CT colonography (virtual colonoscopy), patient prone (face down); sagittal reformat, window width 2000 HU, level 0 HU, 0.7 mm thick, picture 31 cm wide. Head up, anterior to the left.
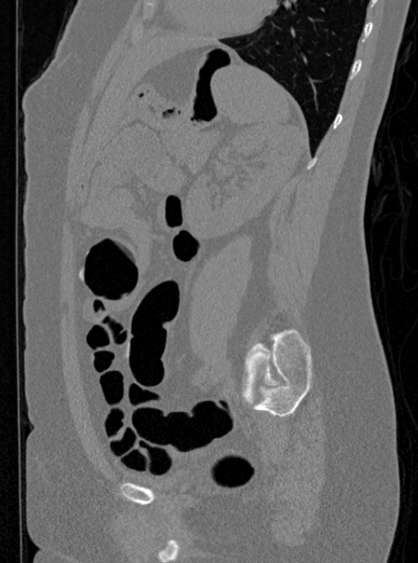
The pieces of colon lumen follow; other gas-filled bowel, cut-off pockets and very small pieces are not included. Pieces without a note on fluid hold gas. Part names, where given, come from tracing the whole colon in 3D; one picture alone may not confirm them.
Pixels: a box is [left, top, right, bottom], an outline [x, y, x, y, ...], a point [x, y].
The plane lies 5 cm left of the midline. The open lumen of the colon shows in 4 places.
1. Transverse colon: [85, 239, 137, 299]; 3.5 cm wide.
2. Sigmoid colon: [130, 282, 178, 385]; 2.5 cm wide; gas, with bright residue at its wall.
3. Sigmoid colon: outline [204, 401, 211, 401, 225, 411, 231, 427, 203, 446, 183, 451, 170, 442, 153, 442, 141, 436, 133, 424, 133, 414, 138, 409, 159, 410, 165, 417, 174, 412, 192, 417, 194, 408]; 2.5 cm wide.
4. Rectum: [214, 457, 253, 487]; 2.1 cm wide.